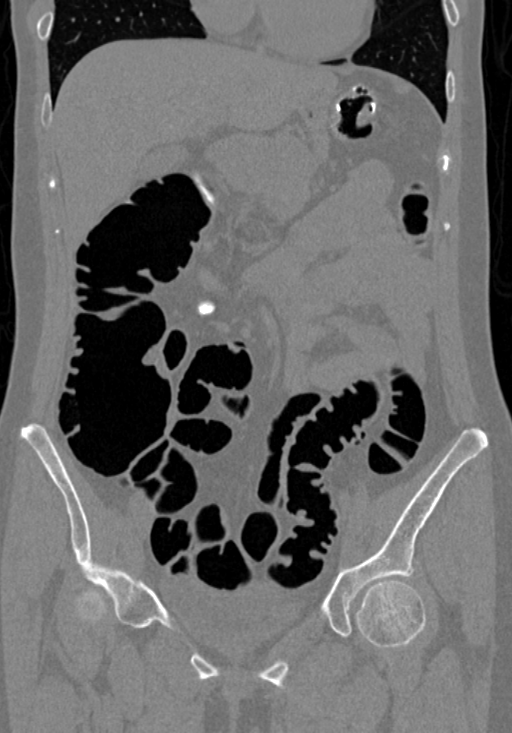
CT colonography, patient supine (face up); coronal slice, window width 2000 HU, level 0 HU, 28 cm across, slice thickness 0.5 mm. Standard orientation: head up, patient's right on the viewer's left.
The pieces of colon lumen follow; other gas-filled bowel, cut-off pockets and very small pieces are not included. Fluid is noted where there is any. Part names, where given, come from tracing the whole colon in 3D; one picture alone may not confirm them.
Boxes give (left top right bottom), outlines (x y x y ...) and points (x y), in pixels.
The open lumen of the colon shows in 5 places.
Cecum near the ascending colon, on the patient's right, at (59 301 170 474): 4.9 cm wide. Stretch from the hepatic flexure to the cecum-ascending junction, on the patient's right, at outline (171 174 190 178 209 211 206 223 197 231 197 239 188 241 191 252 187 261 183 267 176 266 177 274 168 281 155 278 148 267 139 268 135 273 152 284 148 292 129 290 124 284 103 287 105 293 135 297 97 311 83 308 80 303 88 297 78 295 77 291 90 287 78 280 77 269 88 274 91 269 77 262 77 253 82 244 90 245 89 233 117 206 136 205 131 196 137 190 154 180 163 184 163 178): 3.8 cm wide, gas, with bright residue at its wall. Sigmoid colon near the descending colon, on the patient's left, at outline (360 380 373 386 373 412 360 425 352 424 349 441 338 436 341 450 323 443 329 456 324 467 309 461 292 467 319 474 309 483 327 495 336 532 326 534 329 543 320 541 325 552 307 552 322 562 315 577 284 586 269 571 293 562 281 546 298 536 298 525 315 524 305 508 293 513 287 507 291 448 307 421 316 421 321 408 332 413 331 399 345 389 357 394 354 385): 1.6 cm wide. Splenic flexure, on the patient's left, at outline (360 97 369 98 365 99 360 109 355 114 354 126 356 129 370 126 370 131 364 137 350 137 347 132 340 131 339 129 344 119 340 104 344 99 347 99 346 103 350 107 352 102 349 101 349 99 357 99): 0.8 cm wide, gas-filled; some tagged residue lies along the wall. Descending colon, on the patient's left, at (403 195 427 233): 1.1 cm wide.